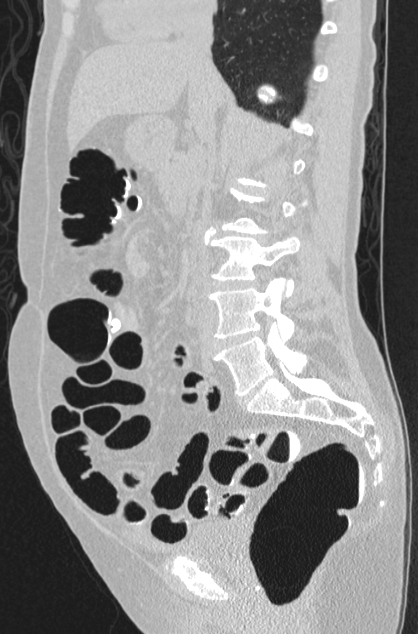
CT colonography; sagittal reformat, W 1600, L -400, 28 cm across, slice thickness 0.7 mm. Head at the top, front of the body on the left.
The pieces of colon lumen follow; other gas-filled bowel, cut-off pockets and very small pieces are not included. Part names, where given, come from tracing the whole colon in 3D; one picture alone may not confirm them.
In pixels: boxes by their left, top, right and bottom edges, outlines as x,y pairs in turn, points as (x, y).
The fluid lies against the posterior wall of the bowel, so the patient is supine (face up).
The plane lies 2 cm right of the midline. Colon lumen: 6 pieces.
Transverse colon at (l=48, t=299, r=120, b=361): 3.7 cm wide, about 5% fluid, tagged (960 HU), up to 11 mm deep, fluid at (l=104, t=314, r=120, b=336). Transverse colon running into the hepatic flexure at (l=61, t=149, r=126, b=245): 2.7 cm wide, a little fluid, tagged bright, near 730 HU, fluid at (l=111, t=207, r=120, b=222). Sigmoid colon at outline (217,451,238,451,244,453,247,458,245,461,237,465,227,484,223,484,214,478,210,469,211,458): 1.7 cm wide, filled with gas. Sigmoid colon at (l=242, t=463, r=267, b=486): 1.2 cm wide, gas-filled, no fluid. Rectum near the sigmoid colon at outline (333,444,341,444,361,464,361,501,353,507,335,510,337,515,345,516,346,529,327,548,297,597,276,604,268,597,251,559,250,544,258,515,296,462): 5.0 cm wide, a little fluid, tagged bright, near 810 HU, up to 5 mm deep, fluid at (l=357, t=462, r=363, b=502). Sigmoid colon at (l=268, t=432, r=299, b=461): 1.7 cm wide, about 40% fluid, tagged (1080 HU), up to 9 mm deep, fluid at (l=286, t=432, r=299, b=460).